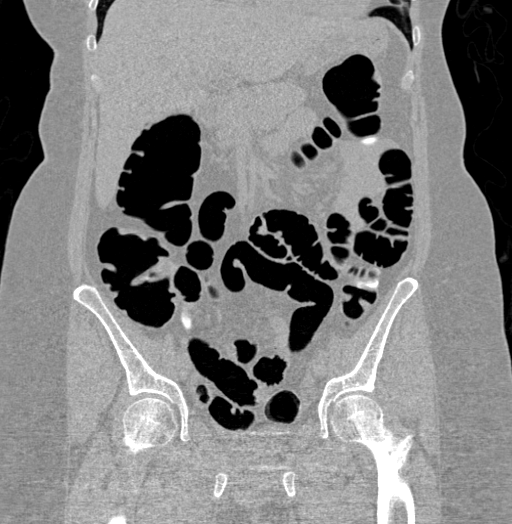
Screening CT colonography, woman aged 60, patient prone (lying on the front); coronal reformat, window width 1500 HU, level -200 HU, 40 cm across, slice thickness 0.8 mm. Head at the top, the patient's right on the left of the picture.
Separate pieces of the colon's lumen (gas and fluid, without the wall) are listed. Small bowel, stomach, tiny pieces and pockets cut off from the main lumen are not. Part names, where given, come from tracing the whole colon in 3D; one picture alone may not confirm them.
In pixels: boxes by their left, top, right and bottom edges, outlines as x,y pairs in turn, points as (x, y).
9 separate pieces of colon lumen.
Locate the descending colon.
Descending colon running into the splenic flexure, on the patient's left, (l=323, t=55, r=379, b=117), 3.5 cm wide, filled with gas; on the patient's left, (l=349, t=116, r=379, b=135), 1.4 cm wide, no fluid.
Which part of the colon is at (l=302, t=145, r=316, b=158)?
Transverse colon, 0.8 cm wide, no fluid.
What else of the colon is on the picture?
Cecum, on the patient's right, outline (111,228,119,235,136,235,143,242,155,238,157,245,167,252,167,255,157,255,156,262,129,281,131,287,138,287,144,282,167,279,166,289,174,294,169,299,173,310,162,324,145,324,132,318,115,302,119,291,112,290,111,283,103,280,104,269,117,271,113,263,101,261,98,251,102,235), 3.1 cm wide, no fluid.
Transverse colon running into the hepatic flexure, on the patient's right, outline (180,115,188,116,197,125,200,153,198,166,190,175,189,198,171,200,158,208,165,210,185,204,189,209,189,236,182,245,176,245,168,240,166,230,125,213,125,208,118,204,117,193,125,189,119,184,121,174,132,173,130,168,124,168,129,157,145,155,142,149,132,148,137,138,155,124), 4.3 cm wide, filled with gas.
Sigmoid colon, near the midline, (l=269, t=391, r=298, b=422), 2.0 cm wide, gas-filled, no fluid.
Transverse colon near the splenic flexure, on the patient's left, (l=313, t=127, r=331, b=147), 1.1 cm wide, filled with gas.
Transverse colon near the splenic flexure, on the patient's left, (l=324, t=118, r=340, b=136), 0.7 cm wide, gas only.
Junction of the sigmoid and descending colon, on the patient's left, outline (346,286,350,286,375,294,375,297,372,302,368,301,361,296,357,299,357,302,361,307,362,311,356,317,349,316,344,311,344,302,348,302,353,297,352,294,345,292,343,290), 1.2 cm wide, filled with gas.